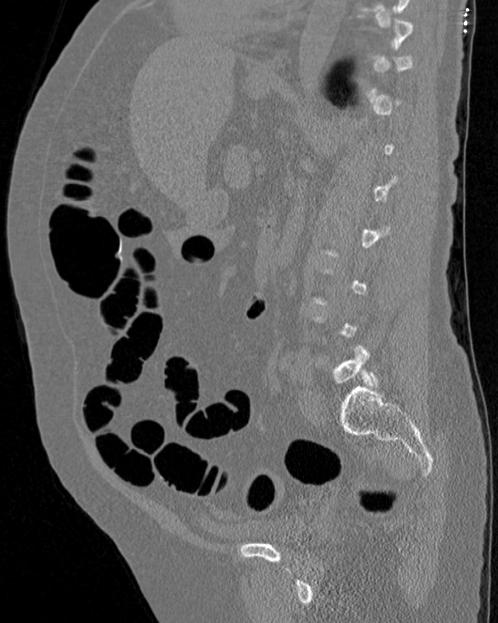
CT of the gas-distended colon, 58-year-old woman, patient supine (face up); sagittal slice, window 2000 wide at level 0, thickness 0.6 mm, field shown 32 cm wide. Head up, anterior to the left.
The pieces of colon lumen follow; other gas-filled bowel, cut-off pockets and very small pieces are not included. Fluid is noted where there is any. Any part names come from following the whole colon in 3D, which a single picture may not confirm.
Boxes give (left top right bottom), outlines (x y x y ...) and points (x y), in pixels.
The plane lies 2 cm left of the midline. The open lumen of the colon shows in 8 places.
| Part | Place | Width | Content |
| --- | --- | --- | --- |
| colon | (50 205 119 296) | 4.0 cm | gas-filled; some tagged residue lies along the wall |
| colon | (65 184 89 199) | 0.8 cm | gas |
| colon | (67 165 90 180) | 0.8 cm | gas |
| colon | (154 443 206 492) | 2.4 cm | gas |
| colon | (198 466 217 495) | 0.6 cm | gas |
| colon | (248 475 273 510) | 1.6 cm | gas |
| colon | (285 440 340 484) | 2.6 cm | gas |
| colon | (361 493 392 510) | 1.1 cm | gas |